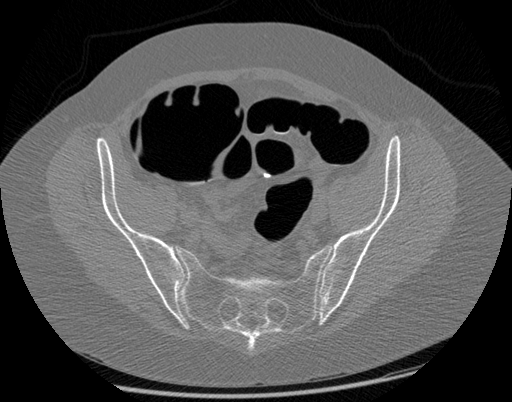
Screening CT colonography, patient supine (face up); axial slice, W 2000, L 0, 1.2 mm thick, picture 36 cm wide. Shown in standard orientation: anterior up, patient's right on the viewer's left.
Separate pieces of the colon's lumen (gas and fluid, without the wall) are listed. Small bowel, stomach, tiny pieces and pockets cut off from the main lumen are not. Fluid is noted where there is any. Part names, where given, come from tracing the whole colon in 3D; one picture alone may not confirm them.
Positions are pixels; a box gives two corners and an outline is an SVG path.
The slice lies about 7 cm below the top of the iliac crests. Colon lumen: 6 pieces.
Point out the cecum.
Cecum near the ascending colon, on the patient's right, x1=140 y1=84 x2=242 y2=186, 5.2 cm wide, a little fluid, up to 6 mm deep, fluid at x1=186 y1=179 x2=203 y2=186; near the midline, x1=223 y1=136 x2=250 y2=178, 1.8 cm wide.
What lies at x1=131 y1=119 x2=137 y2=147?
Upper cecum or lowest ascending colon, 0.4 cm wide.
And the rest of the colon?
Sigmoid colon near the descending colon, on the patient's left, outline M275 98L300 105L329 107L337 112L340 124L346 119L361 122L368 134L365 149L351 162L334 163L321 156L311 140L310 130L303 134L297 125L291 124L286 130H276L272 123L261 132L250 130L247 123L249 109L258 102Z, 2.8 cm wide, gas, with bright residue at its wall.
Sigmoid colon near the rectum, near the midline, outline M304 178L311 186V196L306 208L287 234L278 239L265 237L255 227V220L260 212L268 209L266 200L268 190Z, 2.6 cm wide.
Sigmoid colon, near the midline, x1=256 y1=140 x2=293 y2=176, 2.2 cm wide.